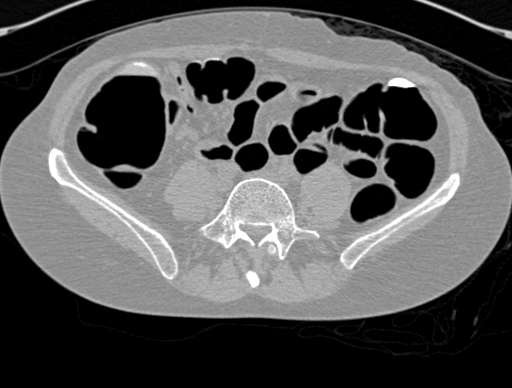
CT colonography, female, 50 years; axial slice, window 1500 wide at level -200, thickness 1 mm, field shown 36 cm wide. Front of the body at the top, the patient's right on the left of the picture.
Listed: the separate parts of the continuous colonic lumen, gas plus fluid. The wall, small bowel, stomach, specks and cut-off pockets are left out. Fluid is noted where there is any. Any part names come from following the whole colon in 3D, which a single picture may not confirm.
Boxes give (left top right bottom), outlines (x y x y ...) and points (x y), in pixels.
Patient prone (face down): fluid settles along the front wall.
The slice lies about 2 cm below the iliac crests. The open lumen of the colon shows in 6 places.
Cecum, on the patient's right, at (78 62 164 167): 4.9 cm wide, about 5% fluid, near 180 HU, up to 13 mm deep, fluid at (116 62 157 79). Cecum near the ascending colon, on the patient's right, at (105 172 140 187): 1.1 cm wide. Transverse colon, on the patient's right, at (186 56 253 102): 2.6 cm wide, under 5% fluid, tagged bright, near 200 HU, up to 5 mm deep, fluid at (200 56 219 62). Transverse colon, on the patient's left, at (344 78 436 139): 3.1 cm wide, fluid fills about 5%, tagged (1560 HU), up to 8 mm deep, fluid at (388 78 414 88). Sigmoid-descending junction, on the patient's left, at (351 184 394 221): 2.1 cm wide. Sigmoid colon near the descending colon, on the patient's left, at (385 144 433 197): 3.0 cm wide.